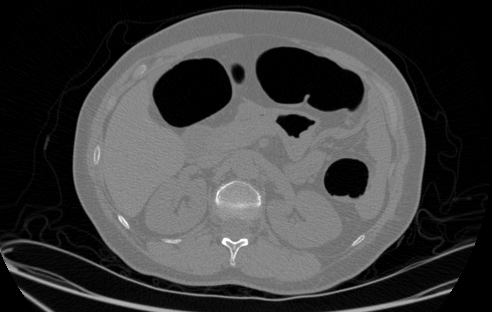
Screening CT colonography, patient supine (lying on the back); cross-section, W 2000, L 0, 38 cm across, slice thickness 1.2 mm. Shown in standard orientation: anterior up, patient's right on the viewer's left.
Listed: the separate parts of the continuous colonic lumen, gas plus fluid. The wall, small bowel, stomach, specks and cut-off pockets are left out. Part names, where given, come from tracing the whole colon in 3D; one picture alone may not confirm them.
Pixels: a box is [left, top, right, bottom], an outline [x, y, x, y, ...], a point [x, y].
Height: about 12 cm above the top of the iliac crests. 4 separate pieces of colon lumen.
1. Right colic (hepatic) flexure, on the patient's right: [153, 59, 231, 126]; 4.6 cm wide; gas-filled, no fluid.
2. Right colic (hepatic) flexure, near the midline: [233, 66, 243, 81]; 0.9 cm wide; gas only.
3. Transverse colon, on the patient's left: [256, 47, 363, 110]; 4.2 cm wide; filled with gas.
4. Descending colon, on the patient's left: [324, 159, 367, 197]; 2.8 cm wide; filled with gas.